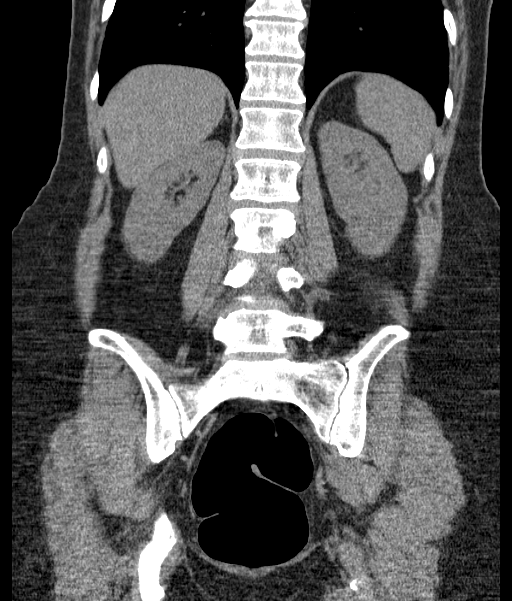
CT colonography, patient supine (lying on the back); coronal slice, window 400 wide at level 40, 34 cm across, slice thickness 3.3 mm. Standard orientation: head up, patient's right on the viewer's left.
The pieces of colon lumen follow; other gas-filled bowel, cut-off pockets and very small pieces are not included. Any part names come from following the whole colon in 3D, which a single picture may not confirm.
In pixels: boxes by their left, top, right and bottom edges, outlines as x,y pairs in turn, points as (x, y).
One piece of colon lumen.
| Part | Side | Place | Width | Content |
| --- | --- | --- | --- | --- |
| rectum near the sigmoid colon | across the midline | (l=193, t=414, r=311, b=565) | 5.3 cm | filled with gas |